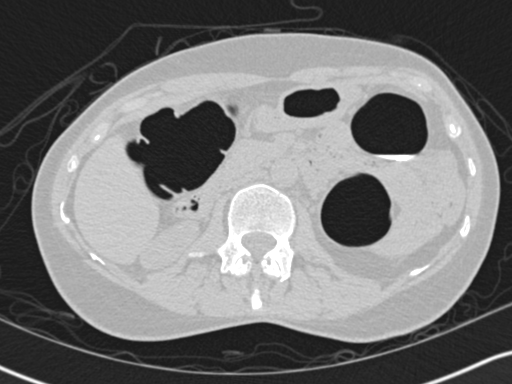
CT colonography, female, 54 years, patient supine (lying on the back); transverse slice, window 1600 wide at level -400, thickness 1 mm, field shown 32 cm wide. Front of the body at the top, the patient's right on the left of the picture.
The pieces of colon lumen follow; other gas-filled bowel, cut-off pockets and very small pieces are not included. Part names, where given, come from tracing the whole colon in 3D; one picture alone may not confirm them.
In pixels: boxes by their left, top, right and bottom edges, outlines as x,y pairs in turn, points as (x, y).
Level: about 8 cm above the iliac crests. 3 separate pieces of colon lumen.
1. Colon, on the patient's right: outline (207,101,218,105,230,119,233,139,226,149,218,149,223,155,221,161,197,187,181,187,177,192,159,183,171,195,163,198,148,186,145,165,132,159,128,145,139,144,141,140,150,143,141,132,145,118,169,108,178,119); 4.2 cm wide; filled with gas.
2. Colon, on the patient's left: (l=321, t=174, r=390, b=245); 4.0 cm wide; no fluid.
3. Colon, on the patient's left: (l=352, t=94, r=426, b=153); 3.7 cm wide; gas-filled; some tagged residue lies along the wall.